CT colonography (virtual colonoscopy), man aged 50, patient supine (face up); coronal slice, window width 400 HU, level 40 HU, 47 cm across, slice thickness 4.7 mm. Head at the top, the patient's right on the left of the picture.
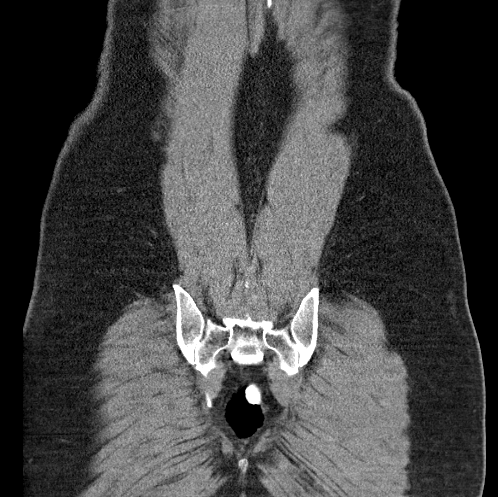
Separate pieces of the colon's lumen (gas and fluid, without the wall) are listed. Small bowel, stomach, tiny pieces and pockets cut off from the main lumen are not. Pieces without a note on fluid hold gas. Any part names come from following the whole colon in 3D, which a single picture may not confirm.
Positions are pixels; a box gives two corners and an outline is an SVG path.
Colon lumen: one piece.
1. Rectum, near the midline: outline M242 394L244 400L249 405L255 406L258 410L256 414L258 416L257 422L253 428L247 433L242 432L244 430L239 429V424L234 423L232 419V414L235 410L233 407L234 403L237 401L238 396Z; 2.1 cm wide; gas, with bright residue at its wall.